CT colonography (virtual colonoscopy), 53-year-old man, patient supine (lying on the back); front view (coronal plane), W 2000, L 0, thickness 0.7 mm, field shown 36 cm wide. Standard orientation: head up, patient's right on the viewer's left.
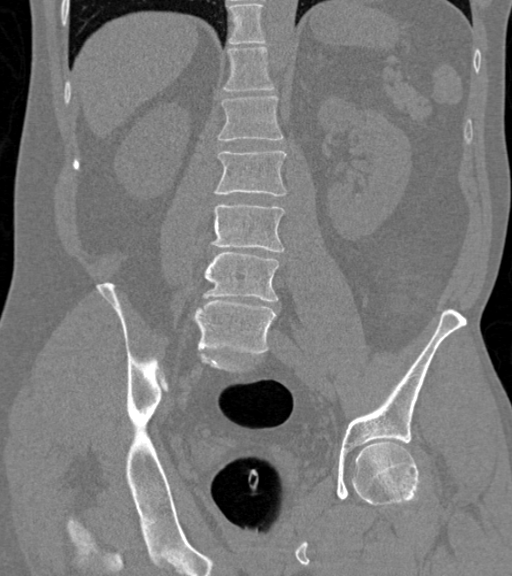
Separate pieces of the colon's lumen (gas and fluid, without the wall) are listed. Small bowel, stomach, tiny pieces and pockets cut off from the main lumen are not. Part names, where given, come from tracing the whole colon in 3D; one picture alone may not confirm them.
Pixels: a box is [left, top, right, bottom], an outline [x, y, x, y, ...], a point [x, y].
Colon lumen: 2 pieces.
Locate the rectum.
Near the midline, [212, 459, 277, 526], 4.2 cm wide, gas-filled, no fluid.
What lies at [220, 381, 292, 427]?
Sigmoid colon, 3.2 cm wide, gas-filled, no fluid.